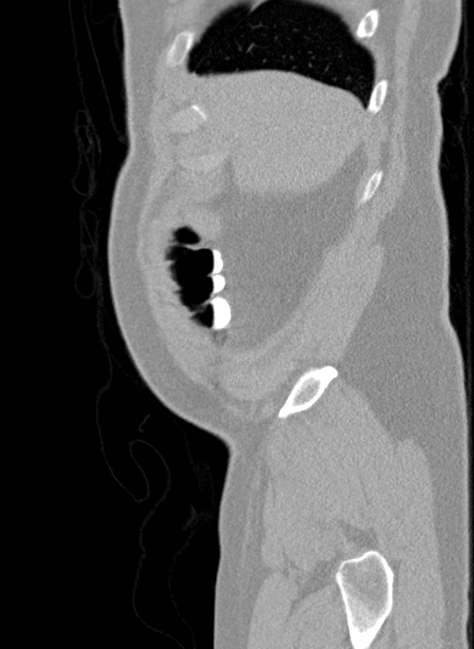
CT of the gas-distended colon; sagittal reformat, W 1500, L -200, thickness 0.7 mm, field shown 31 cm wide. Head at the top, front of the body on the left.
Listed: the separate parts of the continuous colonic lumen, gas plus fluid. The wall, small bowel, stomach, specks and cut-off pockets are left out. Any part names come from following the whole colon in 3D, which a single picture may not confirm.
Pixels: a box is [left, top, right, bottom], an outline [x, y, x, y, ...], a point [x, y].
Position: supine (lying on the back), as the fluid layers on the back side.
The plane lies 13 cm right of the midline. Colon lumen: 3 pieces.
1. Loop of colon: [171, 247, 224, 309]; 2.6 cm wide; about 20% fluid, tagged bright, near 890 HU, up to 10 mm deep, fluid at [210, 250, 224, 292].
2. Loop of colon: [176, 228, 197, 243]; 0.9 cm wide; gas only.
3. Loop of colon: [195, 301, 230, 327]; 1.7 cm wide; about 65% fluid, contrast-tagged, about 1000 HU, up to 13 mm deep, fluid at [211, 301, 230, 327].